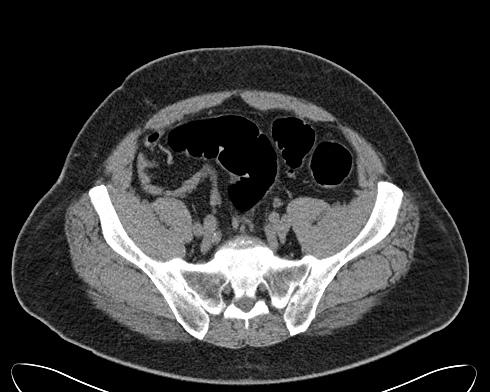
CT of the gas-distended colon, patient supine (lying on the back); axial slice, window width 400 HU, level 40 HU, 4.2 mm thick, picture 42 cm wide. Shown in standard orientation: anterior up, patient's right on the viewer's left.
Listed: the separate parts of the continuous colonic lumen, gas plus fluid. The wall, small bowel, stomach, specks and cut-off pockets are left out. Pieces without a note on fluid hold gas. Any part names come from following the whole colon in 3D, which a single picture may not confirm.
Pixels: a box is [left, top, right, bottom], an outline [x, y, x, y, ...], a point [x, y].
The slice lies about 6 cm below the top of the iliac crests. 3 separate pieces of colon lumen.
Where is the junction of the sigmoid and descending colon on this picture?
On the patient's left, [312, 143, 350, 183], 2.4 cm wide.
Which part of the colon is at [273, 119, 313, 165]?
Sigmoid colon, 2.4 cm wide.
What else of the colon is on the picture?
Sigmoid colon near the rectum, near the midline, outline [226, 117, 241, 118, 253, 124, 257, 130, 254, 138, 265, 137, 274, 154, 271, 181, 247, 203, 239, 202, 235, 191, 242, 179, 249, 180, 251, 175, 248, 171, 234, 172, 222, 163, 219, 157, 225, 150, 223, 144, 217, 144, 215, 155, 207, 156, 204, 149, 197, 155, 186, 144, 180, 149, 171, 142, 174, 132, 182, 128], 3.2 cm wide.